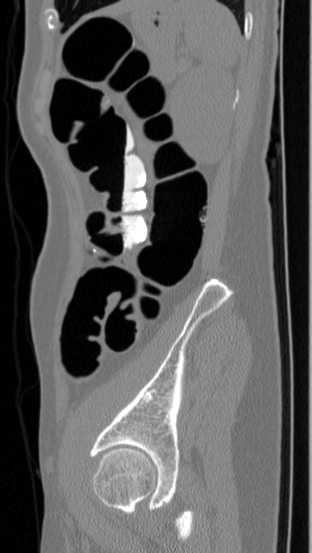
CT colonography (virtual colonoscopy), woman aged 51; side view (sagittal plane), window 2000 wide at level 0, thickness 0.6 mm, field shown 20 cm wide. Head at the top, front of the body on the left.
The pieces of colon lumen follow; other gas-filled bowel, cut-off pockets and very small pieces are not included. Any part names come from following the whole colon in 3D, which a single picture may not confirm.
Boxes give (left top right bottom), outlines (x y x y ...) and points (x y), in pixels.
The fluid lies against the back wall of the bowel, so the patient is supine.
The plane lies 7 cm left of the midline. Colon lumen: 12 pieces.
Transverse colon at outline (59 79 70 79 100 91 99 115 111 106 113 113 130 128 133 145 128 151 144 166 145 182 139 190 145 193 145 208 109 209 111 193 97 190 90 179 99 166 95 164 82 171 73 163 68 147 78 142 77 134 85 123 74 119 67 141 56 137 50 106): 3.2 cm wide, 20% of it is fluid, tagged (870 HU), up to 18 mm deep, fluid at (119 128 146 210). Sigmoid colon near the descending colon at outline (109 266 130 274 134 291 121 301 119 290 107 294 101 318 96 314 92 316 99 325 98 334 86 337 99 346 95 358 98 364 88 374 74 375 66 369 61 350 62 326 68 306 79 279 87 271): 2.1 cm wide, filled with gas. Left colic (splenic) flexure at (63 18 131 81): 3.2 cm wide, gas only. Transverse colon at outline (94 212 101 212 103 215 103 226 96 232 97 234 116 236 120 234 122 230 147 230 145 240 135 243 133 246 128 247 125 251 121 251 118 254 112 254 91 241 92 237 87 228 87 221 89 216): 1.1 cm wide, 35% of it is fluid, tagged bright, near 1080 HU, up to 17 mm deep, fluid at (121 230 147 251). Sigmoid-descending junction at (105 305 135 350): 1.7 cm wide, no fluid. Descending colon running into the left colic (splenic) flexure at outline (132 51 139 51 145 55 148 63 147 71 143 76 137 78 125 89 116 90 110 85 110 79): 1.6 cm wide, no fluid. Transverse colon at (114 216 145 223): 0.5 cm wide, 90% of it is fluid, contrast-tagged, about 960 HU, up to 16 mm deep, fluid at (120 216 145 223). Descending colon near the left colic (splenic) flexure at (127 77 164 117): 2.1 cm wide, filled with gas. Descending colon at (138 172 206 284): 3.1 cm wide, gas only. Sigmoid-descending junction at (141 297 158 318): 1.0 cm wide, gas-filled, no fluid. Descending colon at (145 114 171 140): 1.4 cm wide, gas-filled, no fluid. Descending colon at outline (170 142 176 143 194 164 191 167 182 169 181 171 158 177 154 165 155 156 160 147): 1.8 cm wide, gas-filled, no fluid.